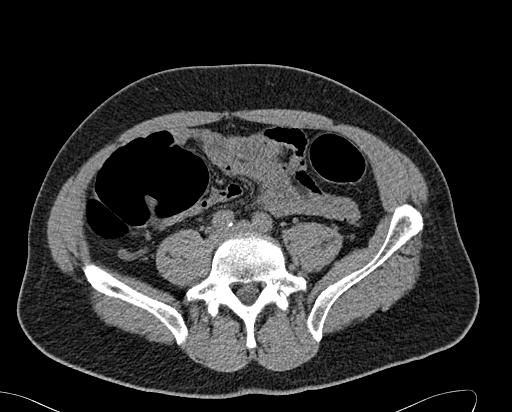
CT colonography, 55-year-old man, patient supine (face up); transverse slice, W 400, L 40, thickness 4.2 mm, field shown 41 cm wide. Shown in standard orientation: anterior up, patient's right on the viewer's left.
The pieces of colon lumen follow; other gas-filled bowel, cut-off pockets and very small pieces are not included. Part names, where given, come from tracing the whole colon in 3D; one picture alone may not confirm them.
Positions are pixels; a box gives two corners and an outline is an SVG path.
Height: about 3 cm below the top of the iliac crests. Colon lumen: 3 pieces.
1. Colon, on the patient's right: outline M96 203L99 204L123 225L124 229L121 232L113 235L104 234L93 225L89 215V210L90 206Z; 1.7 cm wide; gas only.
2. Colon, on the patient's right: outline M161 132L171 137L164 145L166 149L177 147L202 162L206 184L190 205L170 214H161L159 199L143 192L146 216L138 224L130 223L100 197L96 190L98 176L117 151Z; 4.5 cm wide; gas only.
3. Colon, on the patient's left: x1=311 y1=135 x2=363 y2=180; 3.2 cm wide; gas only.
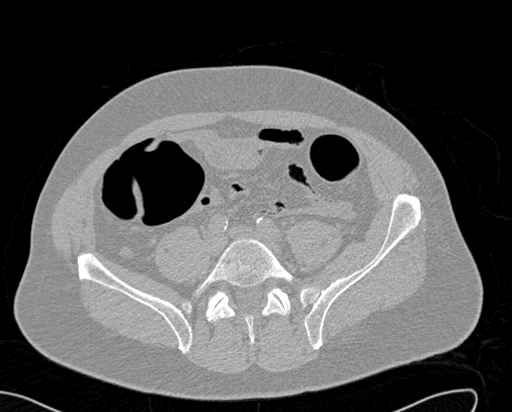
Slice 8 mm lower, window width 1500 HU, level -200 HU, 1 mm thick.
2 separate pieces of colon lumen.
1. Colon, on the patient's right: x1=102 y1=139 x2=203 y2=224; 4.9 cm wide; gas-filled, no fluid.
2. Colon, on the patient's left: x1=310 y1=135 x2=358 y2=180; 3.4 cm wide; no fluid.
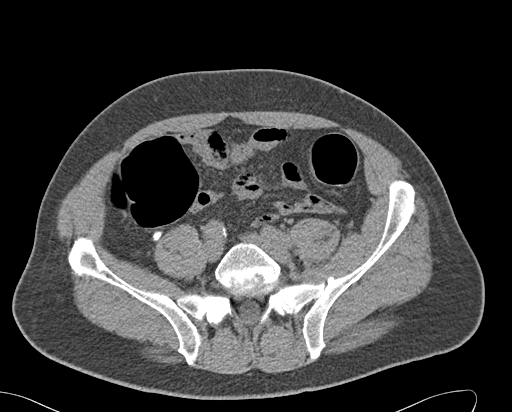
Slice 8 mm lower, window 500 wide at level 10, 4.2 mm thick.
Colon lumen: 3 pieces.
1. Colon, on the patient's right: x1=115 y1=185 x2=121 y2=200; 0.5 cm wide; gas only.
2. Colon, on the patient's right: x1=123 y1=137 x2=197 y2=225; 5.3 cm wide; gas only.
3. Colon, on the patient's left: x1=313 y1=135 x2=355 y2=183; 3.3 cm wide; gas-filled, no fluid.